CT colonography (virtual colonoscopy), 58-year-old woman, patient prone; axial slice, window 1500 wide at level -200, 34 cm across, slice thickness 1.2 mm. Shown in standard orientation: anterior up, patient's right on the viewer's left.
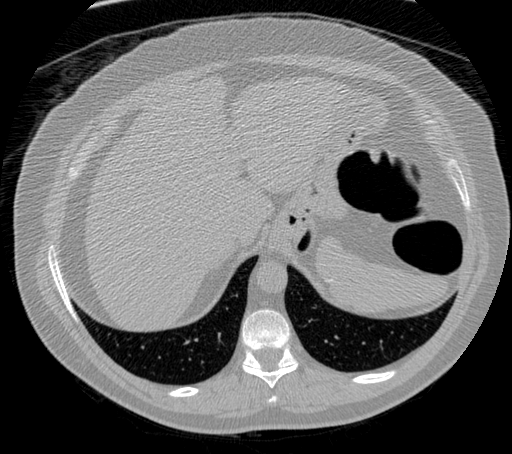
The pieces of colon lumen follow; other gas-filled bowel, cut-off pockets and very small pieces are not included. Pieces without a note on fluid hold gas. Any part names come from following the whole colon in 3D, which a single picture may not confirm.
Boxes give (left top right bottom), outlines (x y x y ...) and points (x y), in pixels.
Level: about 18 cm above the top of the iliac crests. The open lumen of the colon shows in 2 places.
| Part | Side | Place | Width |
| --- | --- | --- | --- |
| loop of colon | on the patient's left | (338 152 417 220) | 3.2 cm |
| loop of colon | on the patient's left | (393 221 461 274) | 3.4 cm |
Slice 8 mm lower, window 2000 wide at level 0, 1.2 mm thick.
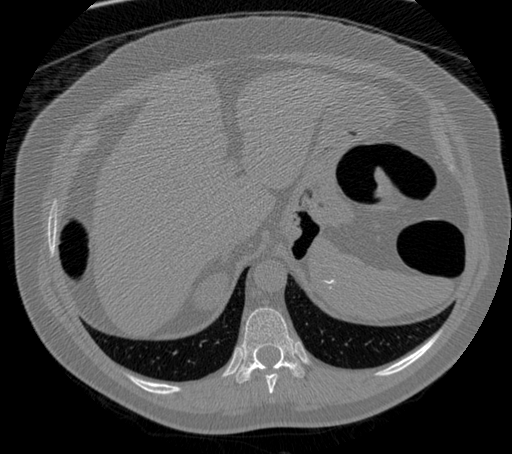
The open lumen of the colon shows in 3 places.
| Part | Side | Place | Width |
| --- | --- | --- | --- |
| loop of colon | on the patient's right | (59 221 88 277) | 1.7 cm |
| loop of colon | on the patient's left | outline (378 144 397 146 429 166 435 184 427 195 421 199 406 195 380 165 376 165 372 173 376 184 372 198 376 201 355 200 344 192 336 174 343 156 355 147) | 2.5 cm |
| loop of colon | on the patient's left | (397 221 464 276) | 3.5 cm |
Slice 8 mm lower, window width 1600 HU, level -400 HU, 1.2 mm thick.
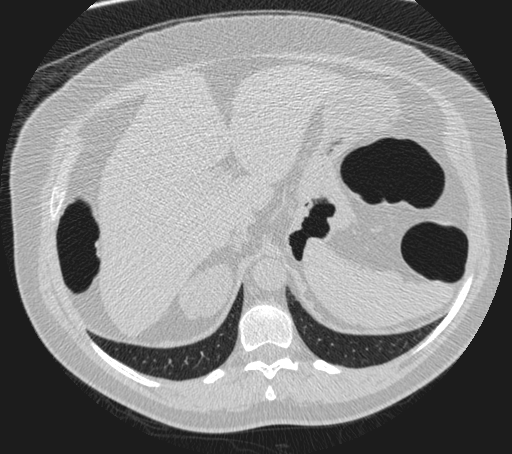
Colon lumen: 3 pieces.
| Part | Side | Place | Width |
| --- | --- | --- | --- |
| loop of colon | on the patient's right | (57 200 99 292) | 2.6 cm |
| loop of colon | on the patient's left | (341 138 443 207) | 4.0 cm |
| loop of colon | on the patient's left | (401 223 467 281) | 3.5 cm |